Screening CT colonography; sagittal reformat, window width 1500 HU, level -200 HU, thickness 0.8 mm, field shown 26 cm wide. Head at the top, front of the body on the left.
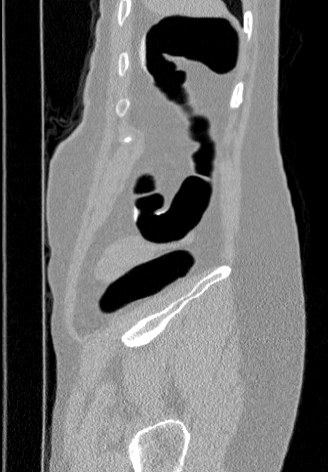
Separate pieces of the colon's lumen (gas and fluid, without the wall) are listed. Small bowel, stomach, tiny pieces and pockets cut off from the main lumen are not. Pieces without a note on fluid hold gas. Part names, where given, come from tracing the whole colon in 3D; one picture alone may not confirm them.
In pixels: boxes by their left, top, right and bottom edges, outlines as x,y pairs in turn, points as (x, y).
Position: prone, as the fluid layers on the anterior side.
The plane lies 12 cm left of the midline. Colon lumen: 5 pieces.
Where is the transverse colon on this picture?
(l=135, t=176, r=153, b=193), 1.2 cm wide; outline (190,176,198,177,210,186,207,205,197,223,177,240,154,242,146,239,137,225,141,214,136,205,137,200,158,194,162,197,162,205,152,213,157,216,164,214,182,183), 2.5 cm wide, gas-filled; some tagged residue lies along the wall; outline (194,118,201,118,207,122,205,133,208,140,212,143,213,151,212,159,210,161,211,168,209,175,199,173,196,170,196,163,193,156,201,147,201,143,195,139,194,133,191,130), 1.3 cm wide.
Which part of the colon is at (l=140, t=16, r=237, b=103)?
Splenic flexure, 3.6 cm wide, fluid fills about 5%, tagged bright, near 300 HU, up to 6 mm deep, fluid at (l=140, t=35, r=147, b=70).
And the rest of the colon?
Sigmoid colon near the descending colon, outline (174,251,185,251,193,259,183,275,158,291,124,303,114,310,104,311,101,308,100,300,111,284,134,267), 2.5 cm wide.